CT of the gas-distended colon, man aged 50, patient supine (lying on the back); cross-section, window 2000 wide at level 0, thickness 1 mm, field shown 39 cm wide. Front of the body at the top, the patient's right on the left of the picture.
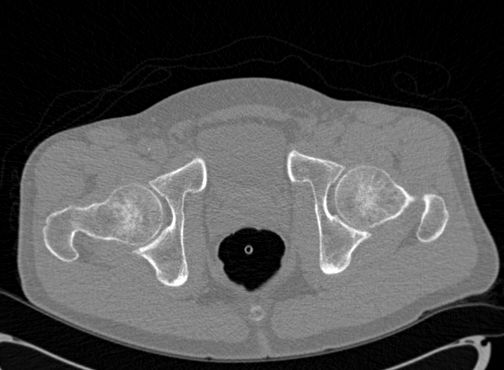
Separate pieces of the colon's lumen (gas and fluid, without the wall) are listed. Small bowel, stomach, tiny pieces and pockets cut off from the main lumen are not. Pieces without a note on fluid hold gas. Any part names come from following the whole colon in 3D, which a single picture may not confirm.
Pixels: a box is [left, top, right, bottom], an outline [x, y, x, y, ...], a point [x, y].
The slice lies about 17 cm below the iliac crests. Colon lumen: one piece.
1. Rectum, near the midline: [219, 229, 284, 289]; 4.2 cm wide.
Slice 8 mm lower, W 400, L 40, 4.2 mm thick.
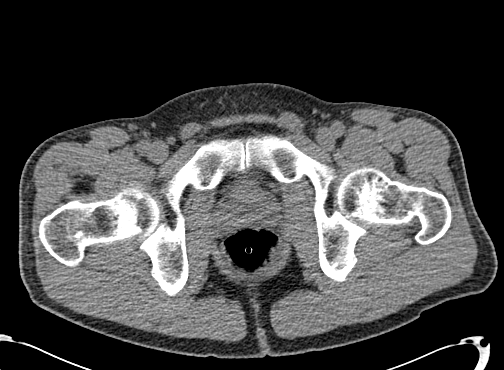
Colon lumen: one piece.
1. Rectum, near the midline: outline [245, 231, 253, 231, 256, 235, 261, 231, 264, 231, 275, 237, 266, 244, 264, 256, 261, 260, 249, 266, 242, 265, 233, 258, 227, 242, 231, 238]; 2.6 cm wide.